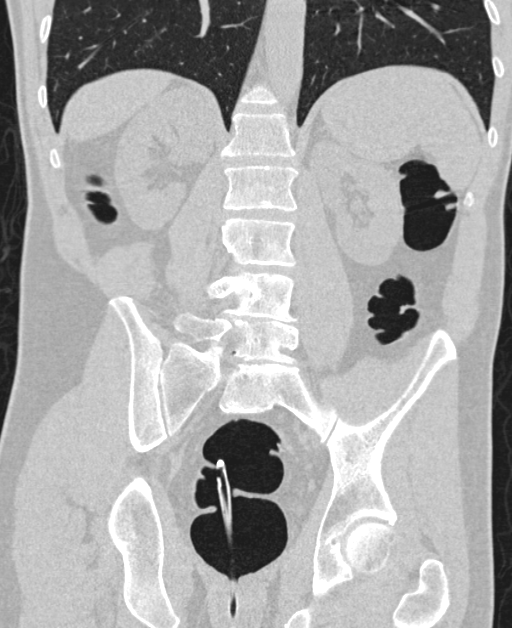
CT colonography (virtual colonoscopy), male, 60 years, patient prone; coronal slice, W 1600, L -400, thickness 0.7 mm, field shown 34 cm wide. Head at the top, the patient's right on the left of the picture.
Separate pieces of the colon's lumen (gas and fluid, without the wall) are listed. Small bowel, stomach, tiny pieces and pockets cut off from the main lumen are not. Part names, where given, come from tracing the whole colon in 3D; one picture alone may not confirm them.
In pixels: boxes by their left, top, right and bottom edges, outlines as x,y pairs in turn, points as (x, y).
5 separate pieces of colon lumen.
Ascending colon near the hepatic flexure, on the patient's right, at outline (96,192,104,194,108,199,107,203,115,210,116,214,112,220,100,220,97,218,94,211,91,209,89,205,93,205,95,203,88,198,88,194): 1.2 cm wide, filled with gas. Rectum, near the midline, at outline (204,468,220,470,223,477,226,497,221,477,217,475,215,480,228,543,232,543,233,532,232,497,268,500,276,504,284,517,286,541,281,552,237,578,207,563,192,541,194,520,215,513,218,508,214,504,200,507,197,503,197,483,205,479): 3.5 cm wide, gas, with bright residue at its wall. Upper rectum or lowest sigmoid colon, near the midline, at (l=203, t=419, r=282, b=492): 3.3 cm wide, gas-filled, no fluid. Junction of the sigmoid and descending colon, on the patient's left, at outline (400,277,405,278,412,285,414,301,412,304,401,304,398,307,398,314,403,315,406,310,412,309,417,313,417,317,412,327,405,329,391,342,382,343,377,335,384,333,385,329,369,325,369,319,375,316,368,309,369,301,373,296,379,299,384,297,380,293,380,285,387,279,398,281): 1.7 cm wide, filled with gas. Descending colon, on the patient's left, at (l=399, t=160, r=456, b=249): 2.9 cm wide, no fluid.